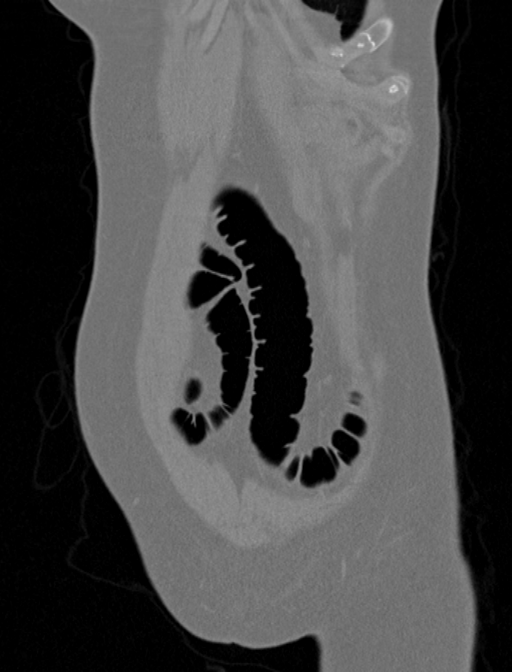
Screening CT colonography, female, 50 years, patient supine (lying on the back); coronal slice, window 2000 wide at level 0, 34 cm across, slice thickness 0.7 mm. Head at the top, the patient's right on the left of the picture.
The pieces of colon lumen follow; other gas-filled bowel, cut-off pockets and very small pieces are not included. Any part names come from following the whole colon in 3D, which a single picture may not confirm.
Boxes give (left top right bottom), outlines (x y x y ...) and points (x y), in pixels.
The open lumen of the colon shows in 4 places.
1. Transverse colon, near the midline: outline (234 190 253 199 293 252 304 282 305 317 311 324 310 362 302 375 303 401 296 413 288 415 298 428 295 438 283 445 286 453 278 463 263 456 251 432 256 370 264 369 255 363 256 351 259 343 263 345 267 339 256 338 254 318 261 315 253 314 249 303 256 298 252 293 262 287 249 286 247 270 255 264 244 265 235 251 247 240 229 244 229 234 222 235 218 229 228 215 219 216 224 206 217 200 225 191); 3.3 cm wide; gas only.
2. Transverse colon, on the patient's left: (301 448 337 484); 1.6 cm wide; gas-filled, no fluid.
3. Transverse colon, on the patient's left: outline (337 430 340 430 341 432 350 436 354 439 357 444 357 451 348 462 345 462 342 459 339 454 341 454 342 452 333 444 333 435); 1.2 cm wide; filled with gas.
4. Transverse colon, on the patient's left: (344 414 363 434); 1.0 cm wide; gas-filled, no fluid.